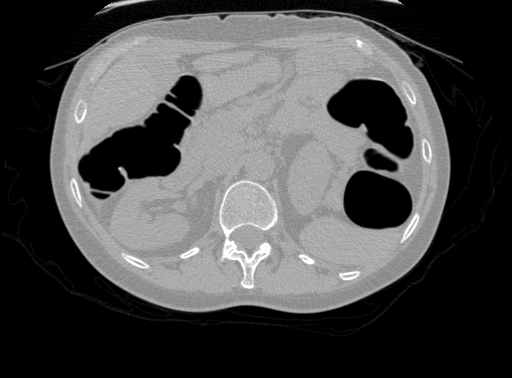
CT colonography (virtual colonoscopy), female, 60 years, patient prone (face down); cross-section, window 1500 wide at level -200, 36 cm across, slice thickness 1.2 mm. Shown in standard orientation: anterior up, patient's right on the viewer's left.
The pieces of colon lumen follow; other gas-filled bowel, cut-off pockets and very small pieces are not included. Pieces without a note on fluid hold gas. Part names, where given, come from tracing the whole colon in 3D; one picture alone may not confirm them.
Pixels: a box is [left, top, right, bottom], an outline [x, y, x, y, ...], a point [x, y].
Level: about 12 cm above the top of the iliac crests. Colon lumen: 5 pieces.
1. Hepatic flexure, on the patient's right: outline [160, 104, 189, 120, 178, 142, 172, 143, 179, 152, 176, 166, 164, 175, 130, 178, 119, 165, 116, 168, 124, 180, 115, 190, 95, 188, 84, 180, 79, 171, 82, 158, 118, 131, 145, 127, 145, 121, 159, 113]; 3.5 cm wide.
2. Transverse colon near the hepatic flexure, on the patient's right: outline [183, 76, 193, 77, 199, 84, 200, 88, 201, 95, 199, 103, 197, 107, 192, 110, 194, 112, 192, 115, 166, 99, 167, 95, 173, 98, 177, 97, 171, 90]; 1.7 cm wide.
3. Transverse colon near the splenic flexure, on the patient's left: outline [355, 80, 383, 82, 399, 99, 406, 116, 403, 125, 409, 128, 412, 137, 407, 156, 401, 157, 373, 140, 363, 122, 351, 126, 331, 115, 328, 110, 331, 98]; 3.1 cm wide.
4. Descending colon, on the patient's left: [344, 171, 411, 228]; 3.8 cm wide.
5. Descending colon, on the patient's left: outline [370, 149, 373, 150, 375, 154, 379, 154, 393, 162, 396, 165, 396, 168, 393, 170, 389, 170, 386, 168, 375, 168, 370, 165, 365, 155, 365, 153]; 1.0 cm wide.
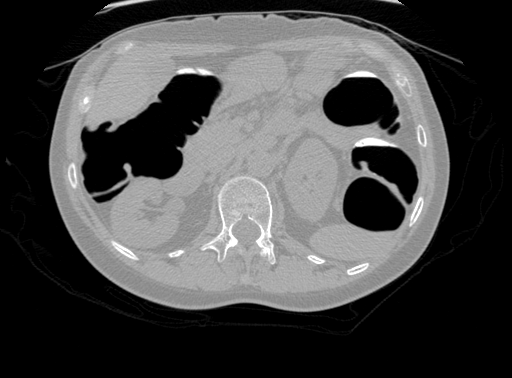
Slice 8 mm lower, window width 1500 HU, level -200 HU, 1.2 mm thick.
Colon lumen: 5 pieces.
1. Transverse colon running into the hepatic flexure, on the patient's right: outline [182, 68, 210, 71, 219, 89, 207, 115, 200, 116, 201, 123, 191, 120, 196, 131, 185, 133, 182, 146, 175, 146, 181, 154, 180, 167, 172, 175, 159, 178, 134, 175, 126, 161, 122, 165, 125, 177, 104, 190, 89, 192, 82, 170, 87, 158, 81, 137, 84, 128, 94, 132, 109, 122, 104, 130, 114, 132, 151, 104, 160, 103, 158, 95]; 3.9 cm wide; under 5% fluid, tagged (430 HU), up to 6 mm deep, fluid at [176, 68, 213, 76].
2. Hepatic flexure running into the ascending colon, on the patient's right: [94, 185, 125, 201]; 0.4 cm wide.
3. Transverse colon, on the patient's left: [323, 71, 397, 128]; 3.6 cm wide; 5% of it is fluid, tagged bright, near 750 HU, up to 6 mm deep, fluid at [346, 71, 376, 78].
4. Descending colon, on the patient's left: [344, 178, 404, 230]; 3.3 cm wide.
5. Descending colon, on the patient's left: outline [365, 138, 375, 138, 395, 144, 410, 160, 417, 179, 410, 202, 405, 199, 396, 183, 371, 170, 366, 160, 357, 162, 359, 168, 354, 165, 352, 152, 356, 148, 355, 144]; 2.3 cm wide; about 15% fluid, contrast-tagged, about 750 HU, up to 7 mm deep, fluid at [355, 138, 397, 147].
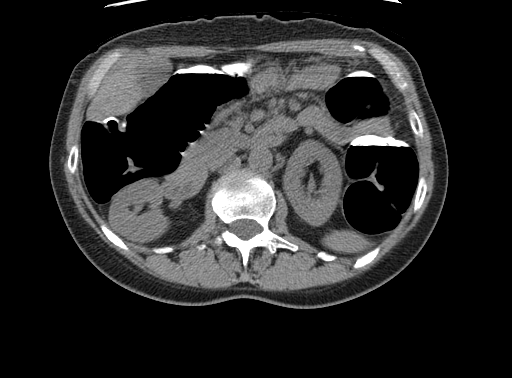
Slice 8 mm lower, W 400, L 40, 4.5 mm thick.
The open lumen of the colon shows in 3 places.
1. Transverse colon running into the hepatic flexure, on the patient's right: outline [234, 64, 243, 65, 242, 92, 214, 106, 207, 122, 201, 122, 202, 128, 195, 127, 196, 137, 187, 138, 183, 149, 176, 151, 179, 158, 172, 169, 158, 171, 136, 163, 126, 154, 126, 166, 119, 177, 141, 172, 144, 175, 121, 185, 106, 200, 95, 199, 84, 172, 82, 132, 86, 123, 97, 124, 114, 137, 116, 133, 109, 123, 113, 121, 118, 133, 128, 135, 128, 117, 176, 71, 196, 66, 219, 70]; 4.0 cm wide; 5% of it is fluid, tagged (520 HU), up to 12 mm deep, fluid at [175, 64, 243, 80].
2. Transverse colon, on the patient's left: outline [355, 72, 371, 74, 375, 82, 374, 87, 348, 120, 340, 120, 330, 109, 327, 95, 345, 80, 348, 75]; 2.3 cm wide; about 10% fluid, tagged bright, near 730 HU, up to 5 mm deep, fluid at [348, 72, 372, 78].
3. Descending colon, on the patient's left: [344, 135, 417, 232]; 2.9 cm wide; fluid fills about 10%, tagged (760 HU), up to 9 mm deep, fluid at [351, 135, 408, 147].